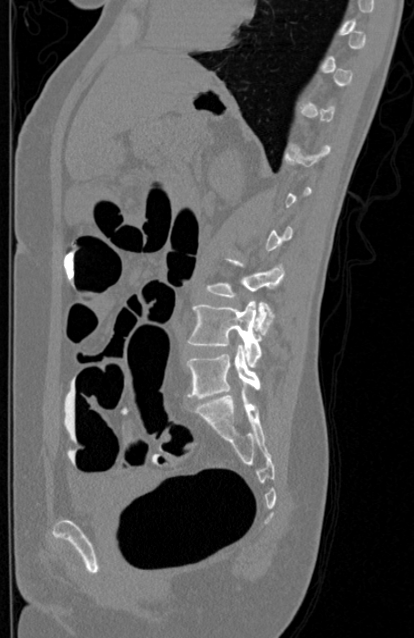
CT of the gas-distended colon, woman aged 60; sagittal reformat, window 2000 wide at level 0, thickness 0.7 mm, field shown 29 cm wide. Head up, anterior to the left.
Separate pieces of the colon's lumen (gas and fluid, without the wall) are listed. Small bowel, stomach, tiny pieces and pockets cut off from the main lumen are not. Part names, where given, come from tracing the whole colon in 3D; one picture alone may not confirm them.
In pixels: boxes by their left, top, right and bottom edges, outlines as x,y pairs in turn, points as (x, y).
Position: prone (face down), as the fluid layers on the anterior side.
The plane lies 2 cm left of the midline. The open lumen of the colon shows in 5 places.
| Part | Place | Width | Content |
| --- | --- | --- | --- |
| transverse colon | (l=63, t=236, r=120, b=292) | 3.6 cm | about 15% fluid, tagged bright, near 1390 HU, up to 11 mm deep, fluid at (l=63, t=241, r=77, b=285) |
| sigmoid colon | (l=64, t=364, r=122, b=471) | 3.2 cm | 15% of it is fluid, contrast-tagged, about 740 HU, up to 11 mm deep, fluid at (l=64, t=378, r=79, b=464) |
| rectum | (l=118, t=469, r=255, b=568) | 6.0 cm | gas-filled, no fluid |
| sigmoid colon | (l=128, t=325, r=170, b=437) | 2.8 cm | gas-filled, no fluid |
| sigmoid colon | outline (175,425,187,429,192,438,191,441,186,442,181,447,181,450,183,452,179,455,164,450,162,446,171,441,172,435,170,433,170,429,171,426) | 1.2 cm | filled with gas |